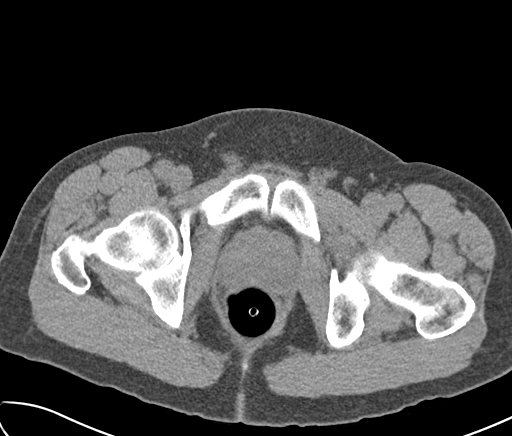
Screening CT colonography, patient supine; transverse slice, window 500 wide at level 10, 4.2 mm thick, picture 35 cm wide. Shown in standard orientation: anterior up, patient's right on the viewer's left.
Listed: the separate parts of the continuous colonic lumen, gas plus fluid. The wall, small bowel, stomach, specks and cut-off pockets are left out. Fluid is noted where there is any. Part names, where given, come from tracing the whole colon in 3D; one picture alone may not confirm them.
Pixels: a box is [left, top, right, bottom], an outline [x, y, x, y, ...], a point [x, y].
Height: about 16 cm below the iliac crests. Colon lumen: one piece.
1. Rectum, near the midline: [230, 292, 273, 333]; 2.8 cm wide.